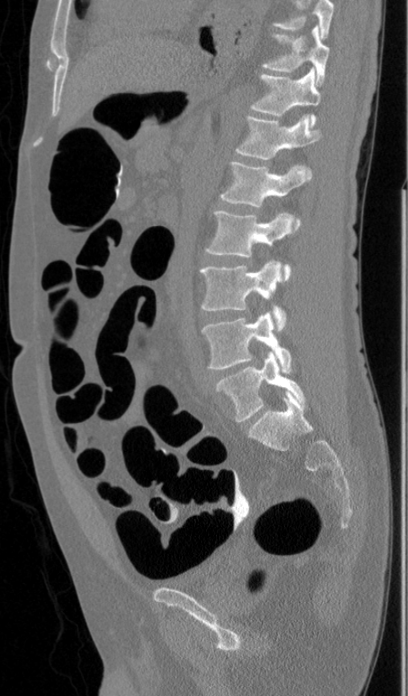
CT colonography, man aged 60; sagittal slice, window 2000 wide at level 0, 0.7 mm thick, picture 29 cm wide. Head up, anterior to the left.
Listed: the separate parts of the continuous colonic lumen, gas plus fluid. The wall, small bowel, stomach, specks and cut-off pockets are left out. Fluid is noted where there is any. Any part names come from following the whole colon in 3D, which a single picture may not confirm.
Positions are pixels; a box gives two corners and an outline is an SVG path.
The fluid lies against the back wall of the bowel, so the patient is supine (face up).
The plane lies 2 cm left of the midline. Colon lumen: 6 pieces.
Loop of colon at x1=49 y1=129 x2=122 y2=226: 5.0 cm wide, a little fluid, tagged (380 HU), up to 6 mm deep, fluid at x1=114 y1=168 x2=122 y2=198. Loop of colon at outline M139 426L152 436L155 451L175 457L178 478L191 468L212 471V479L222 470L235 472L248 505L247 515L237 528L211 553L166 578H150L136 569L118 533V518L127 511L138 512L156 530L161 547L166 549L172 534L187 519L203 512L213 516L216 510L231 514L232 505L224 494L212 501L196 503L191 497L182 503L165 494L163 481L153 479L148 486L139 484L128 470L123 452L125 435Z: 2.8 cm wide, 5% of it is fluid, tagged (900 HU), up to 14 mm deep, fluid at x1=229 y1=473 x2=248 y2=529. Loop of colon at x1=131 y1=226 x2=173 y2=279: 2.6 cm wide. Loop of colon at outline M156 386L164 387L174 398L176 407L171 412L173 416L184 411L200 424V429L179 445L165 441L146 417L145 396L150 388Z: 2.1 cm wide. Loop of colon at x1=188 y1=438 x2=225 y2=464: 1.9 cm wide. Loop of colon at x1=254 y1=499 x2=320 y2=554: 3.5 cm wide.